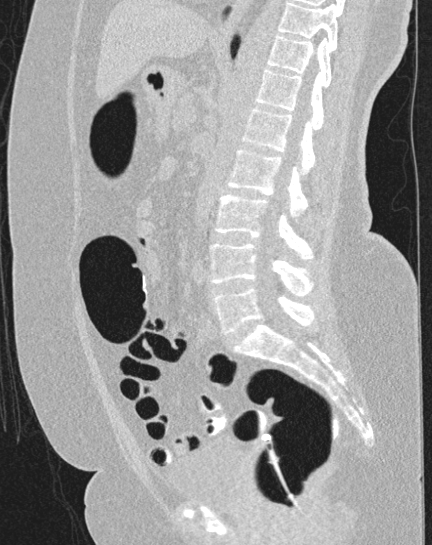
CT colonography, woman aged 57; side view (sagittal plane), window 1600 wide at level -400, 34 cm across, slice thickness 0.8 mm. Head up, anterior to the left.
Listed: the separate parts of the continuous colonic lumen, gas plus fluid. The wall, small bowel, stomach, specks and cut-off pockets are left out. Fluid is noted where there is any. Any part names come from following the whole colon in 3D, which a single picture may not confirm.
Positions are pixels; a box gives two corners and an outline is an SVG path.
Position: supine (lying on the back), as the fluid layers on the back side.
The plane lies in the midline. 6 separate pieces of colon lumen.
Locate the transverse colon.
x1=80 y1=236 x2=145 y2=342, 4.7 cm wide, gas-filled; some tagged residue lies along the wall; transverse colon running into the right colic (hepatic) flexure, x1=90 y1=93 x2=135 y2=175, 3.4 cm wide.
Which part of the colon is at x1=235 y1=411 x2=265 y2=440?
Sigmoid colon, 1.8 cm wide, 25% of it is fluid, tagged bright, near 480 HU, up to 8 mm deep, fluid at x1=256 y1=413 x2=265 y2=432.
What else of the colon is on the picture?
Sigmoid colon, x1=210 y1=354 x2=235 y2=383, 1.6 cm wide.
Rectum near the sigmoid colon, outline M263 370L279 371L314 391L328 405L329 416L337 420V435L330 441L326 459L300 481L301 488L296 494L287 485L270 432L284 417L273 411V396L260 404L252 401L248 393L251 379Z, 4.4 cm wide, under 5% fluid, tagged bright, near 440 HU, up to 7 mm deep, fluid at x1=330 y1=416 x2=338 y2=440.
Rectum, outline M264 452L267 459L266 462L271 465L280 485L286 494L284 500L290 502V505L272 500L264 494L259 486L257 472L259 469L258 465L260 457Z, 1.6 cm wide, gas-filled; some tagged residue lies along the wall.